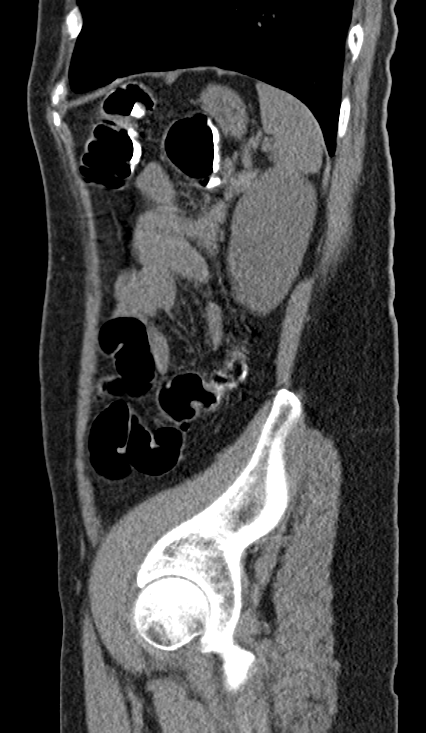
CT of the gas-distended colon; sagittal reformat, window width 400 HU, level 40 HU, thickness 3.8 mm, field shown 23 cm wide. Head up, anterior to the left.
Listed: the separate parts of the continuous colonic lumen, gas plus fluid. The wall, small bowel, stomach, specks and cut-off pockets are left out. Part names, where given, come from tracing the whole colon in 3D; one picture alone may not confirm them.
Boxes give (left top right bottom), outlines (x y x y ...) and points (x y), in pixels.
The fluid lies against the back wall of the bowel, so the patient is supine.
The plane lies 7 cm left of the midline. The open lumen of the colon shows in 4 places.
1. Splenic flexure: outline (99 126 117 135 121 133 127 135 130 132 139 148 137 160 127 175 122 175 117 170 112 170 108 174 109 180 118 181 114 186 82 172 86 170 92 173 94 170 90 163 84 161 86 155 87 157 93 156 91 143 98 145 105 142 95 132); 2.0 cm wide; 15% of it is fluid, tagged (920 HU), fluid at (126 132 139 170).
2. Splenic flexure: outline (130 86 135 86 137 90 142 95 142 97 145 98 147 101 151 102 150 106 148 106 148 104 144 98 138 96 134 99 133 103 136 105 137 109 141 111 142 113 141 115 130 115 129 113 121 113 119 112 118 109 106 109 106 101 108 100 111 95 113 95 115 92 118 91 127 92 130 90); 1.1 cm wide; about 15% fluid, contrast-tagged, about 940 HU, up to 8 mm deep, fluid at (129 104 142 115).
3. Sigmoid-descending junction: outline (187 376 197 377 201 390 209 396 210 400 205 401 201 397 192 397 186 404 192 413 191 415 173 416 166 409 162 401 163 392 173 390 176 385 175 380 177 377); 1.2 cm wide; gas only.
4. Descending colon near the splenic flexure: (167 117 217 175); 2.7 cm wide; 15% of it is fluid, tagged (700 HU), fluid at (205 121 217 175).